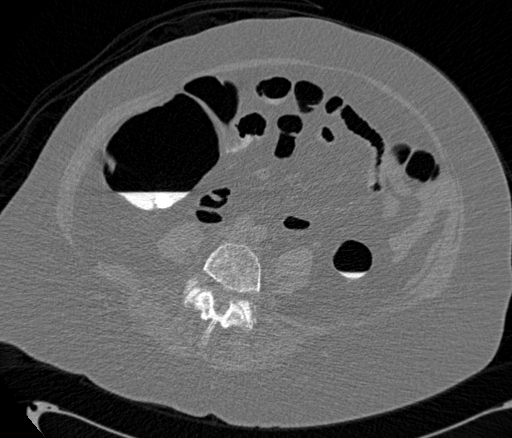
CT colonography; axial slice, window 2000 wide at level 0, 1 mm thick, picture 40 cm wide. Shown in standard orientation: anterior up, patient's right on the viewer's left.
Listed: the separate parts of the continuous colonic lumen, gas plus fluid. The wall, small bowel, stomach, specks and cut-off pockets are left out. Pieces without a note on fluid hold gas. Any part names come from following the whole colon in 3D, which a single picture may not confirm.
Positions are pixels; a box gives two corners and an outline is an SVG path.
The fluid lies against the back wall of the bowel, so the patient is supine.
The slice lies at the top of the iliac crests. Colon lumen: 5 pieces.
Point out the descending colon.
On the patient's left, x1=334 y1=240 x2=371 y2=278, 2.7 cm wide, fluid fills about 15%, contrast-tagged, about 790 HU, up to 7 mm deep, fluid at x1=341 y1=270 x2=364 y2=278.
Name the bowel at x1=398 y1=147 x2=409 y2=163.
Transverse colon, 0.7 cm wide.
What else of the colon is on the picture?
Ascending colon near the cecum, on the patient's right, x1=104 y1=94 x2=218 y2=209, 7.0 cm wide, about 10% fluid, contrast-tagged, about 990 HU, up to 16 mm deep, fluid at x1=118 y1=190 x2=186 y2=209.
Cecum near the ascending colon, near the midline, outline M202 77H213L222 86L228 83L234 87L236 93L235 112L227 122L223 121L204 100L185 90L184 87L186 84Z, 2.2 cm wide.
Transverse colon, on the patient's left, x1=406 y1=152 x2=438 y2=181, 1.9 cm wide.